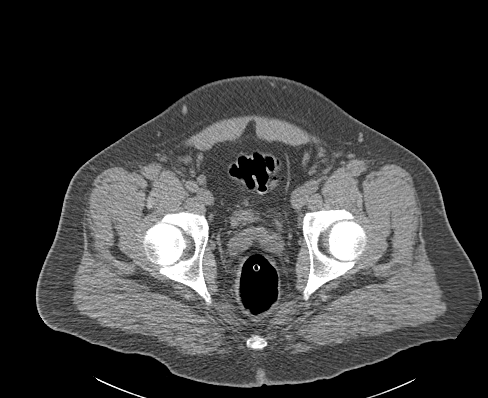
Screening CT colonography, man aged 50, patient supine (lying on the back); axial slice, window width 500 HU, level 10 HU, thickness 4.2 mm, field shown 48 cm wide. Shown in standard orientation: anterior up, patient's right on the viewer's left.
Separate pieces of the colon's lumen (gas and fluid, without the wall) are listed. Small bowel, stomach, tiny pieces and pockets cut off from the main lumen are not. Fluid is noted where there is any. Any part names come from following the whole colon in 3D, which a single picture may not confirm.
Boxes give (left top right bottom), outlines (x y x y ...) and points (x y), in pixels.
Height: about 14 cm below the iliac crests. 3 separate pieces of colon lumen.
1. Sigmoid colon, near the midline: outline (255 155 261 157 266 175 263 185 265 189 262 190 259 188 260 184 254 173 252 172 250 174 250 178 252 181 252 185 250 185 245 177 242 175 237 176 233 171 233 166 235 166 238 170 240 169 239 160 241 158 253 161); 1.5 cm wide.
2. Rectum, near the midline: (241 256 276 312); 3.4 cm wide.
3. Sigmoid colon, near the midline: (267 158 272 168); 0.5 cm wide.